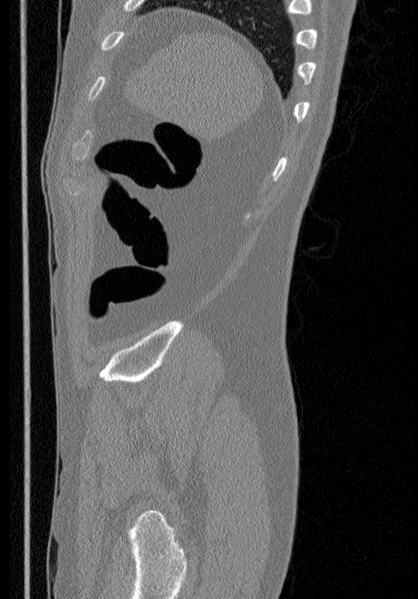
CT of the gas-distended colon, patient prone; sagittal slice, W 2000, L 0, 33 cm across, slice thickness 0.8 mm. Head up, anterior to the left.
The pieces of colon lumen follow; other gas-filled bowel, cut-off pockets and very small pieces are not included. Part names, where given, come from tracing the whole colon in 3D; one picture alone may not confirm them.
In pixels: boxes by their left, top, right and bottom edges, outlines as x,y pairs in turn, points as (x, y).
The plane lies 12 cm left of the midline. 3 separate pieces of colon lumen.
1. Descending colon: outline (129,266,155,271,163,277,164,281,151,294,126,301,109,300,103,314,93,315,90,311,90,295,94,281,111,269); 2.7 cm wide; no fluid.
2. Descending colon: outline (162,123,179,127,199,144,199,164,188,182,172,187,156,182,147,187,126,174,99,167,96,163,96,156,109,143,123,140,146,142,154,146,175,174,175,166,154,134,156,126); 2.9 cm wide; no fluid.
3. Descending colon: outline (112,180,121,186,130,199,135,199,149,212,149,219,154,217,160,223,167,246,165,264,160,263,155,267,139,263,134,255,133,245,126,244,111,225,102,205); 2.8 cm wide; no fluid.